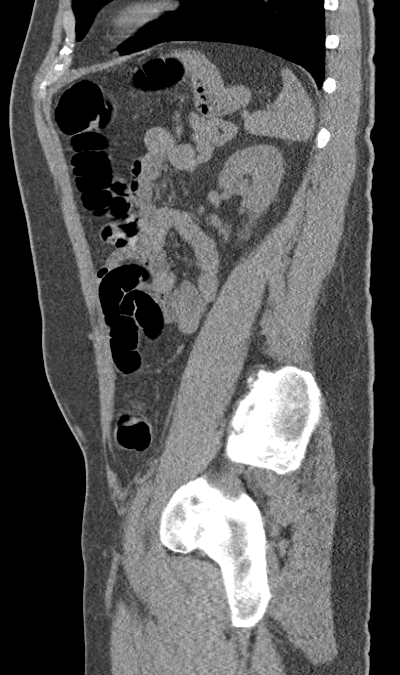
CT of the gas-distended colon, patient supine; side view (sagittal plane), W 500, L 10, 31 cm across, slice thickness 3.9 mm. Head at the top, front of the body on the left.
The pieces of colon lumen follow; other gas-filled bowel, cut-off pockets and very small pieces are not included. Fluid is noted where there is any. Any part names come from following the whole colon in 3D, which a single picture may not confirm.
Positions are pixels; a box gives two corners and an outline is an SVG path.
The plane lies 6 cm left of the midline. The open lumen of the colon shows in 6 places.
Colon at outline M81 82L92 83L97 87L101 95L102 106L107 113L105 120L102 121L101 112L96 111L94 117L90 118L85 127L77 126L62 119L56 112L64 94L66 92H74V86Z: 2.5 cm wide. Colon at x1=73 y1=133 x2=104 y2=150: 1.2 cm wide. Colon at x1=73 y1=153 x2=108 y2=190: 1.7 cm wide. Colon at x1=84 y1=192 x2=108 y2=209: 1.2 cm wide. Colon at x1=118 y1=425 x2=149 y2=450: 1.6 cm wide. Colon at x1=141 y1=61 x2=179 y2=85: 1.4 cm wide.